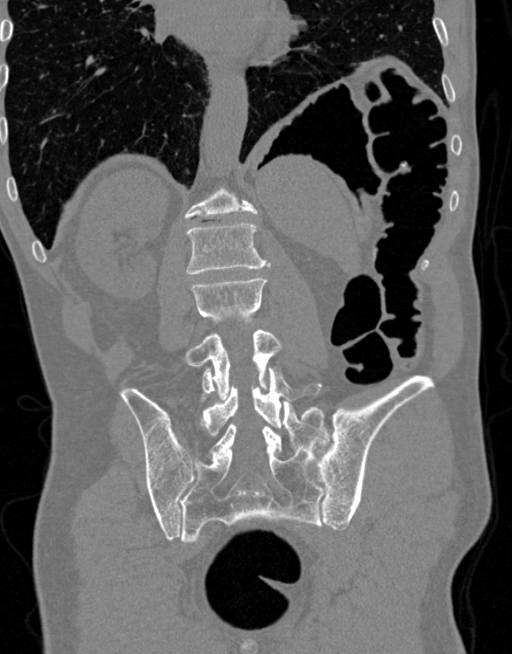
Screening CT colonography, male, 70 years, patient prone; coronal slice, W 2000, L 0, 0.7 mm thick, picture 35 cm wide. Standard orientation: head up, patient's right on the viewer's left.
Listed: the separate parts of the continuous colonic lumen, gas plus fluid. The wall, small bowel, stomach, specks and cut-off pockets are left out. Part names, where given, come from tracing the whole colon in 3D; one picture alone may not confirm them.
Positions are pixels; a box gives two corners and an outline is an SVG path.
Colon lumen: 3 pieces.
1. Rectum near the sigmoid colon, near the midline: x1=206 y1=531 x2=299 y2=628; 3.7 cm wide; no fluid.
2. Descending colon near the left colic (splenic) flexure, on the patient's left: x1=366 y1=83 x2=379 y2=101; 0.8 cm wide; gas-filled, no fluid.
3. Descending colon near the left colic (splenic) flexure, on the patient's left: outline M388 69L415 89L413 105L427 99L435 105L429 121L440 117L445 123V135L428 144L433 149L442 143L446 152L445 163L435 166L445 168L444 184L431 192L441 200L439 218L407 273L416 289L411 306L419 311L410 317L419 322L411 356L400 355L401 337L380 328L396 315L387 311L384 276L375 266L377 243L395 225L382 210L384 195L391 194L387 185L412 170L403 159L386 171L373 152L374 140L390 134L372 131L369 123L374 106L393 98L382 81Z; 3.3 cm wide; gas, with bright residue at its wall.